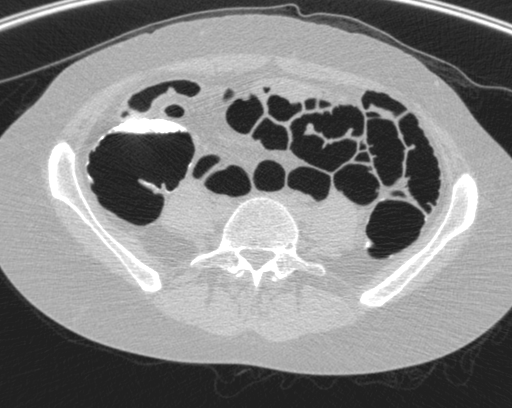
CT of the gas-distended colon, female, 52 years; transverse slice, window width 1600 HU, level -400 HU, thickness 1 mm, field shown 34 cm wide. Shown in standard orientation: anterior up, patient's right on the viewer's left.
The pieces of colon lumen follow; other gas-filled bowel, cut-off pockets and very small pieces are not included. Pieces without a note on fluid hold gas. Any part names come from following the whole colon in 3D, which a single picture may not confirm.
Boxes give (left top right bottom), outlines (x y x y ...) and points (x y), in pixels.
Patient prone (face down): fluid settles along the anterior wall.
Level: about 2 cm below the top of the iliac crests. 2 separate pieces of colon lumen.
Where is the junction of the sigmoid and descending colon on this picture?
On the patient's left, (366 201 423 257), 3.1 cm wide.
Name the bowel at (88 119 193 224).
Cecum near the ascending colon, 4.1 cm wide, 10% of it is fluid, contrast-tagged, about 1700 HU, up to 11 mm deep, fluid at (108 119 187 135).